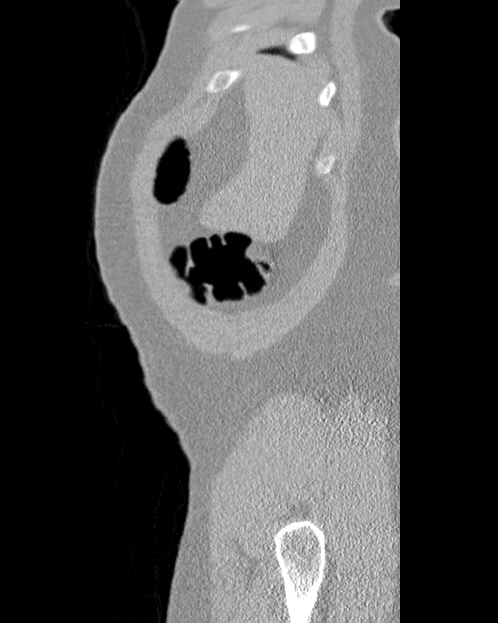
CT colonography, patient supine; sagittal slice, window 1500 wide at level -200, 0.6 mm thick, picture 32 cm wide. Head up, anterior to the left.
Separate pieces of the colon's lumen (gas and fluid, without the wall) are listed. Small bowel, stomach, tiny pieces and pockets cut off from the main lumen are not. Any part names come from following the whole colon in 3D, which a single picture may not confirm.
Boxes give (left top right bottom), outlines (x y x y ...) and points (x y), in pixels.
The plane lies 13 cm right of the midline. 3 separate pieces of colon lumen.
1. Colonic loop: (155 139 189 203); 2.0 cm wide; filled with gas.
2. Colonic loop: (171 247 186 278); 0.9 cm wide; no fluid.
3. Colonic loop: outline (231 232 250 239 243 257 255 266 264 283 259 289 248 293 244 283 238 280 237 285 242 292 240 298 218 300 213 293 214 286 202 282 204 301 199 301 195 298 193 286 186 280 190 269 196 265 191 244 204 238 206 246 211 248 210 238 216 234 220 243 226 245 225 236); 2.7 cm wide; gas-filled, no fluid.